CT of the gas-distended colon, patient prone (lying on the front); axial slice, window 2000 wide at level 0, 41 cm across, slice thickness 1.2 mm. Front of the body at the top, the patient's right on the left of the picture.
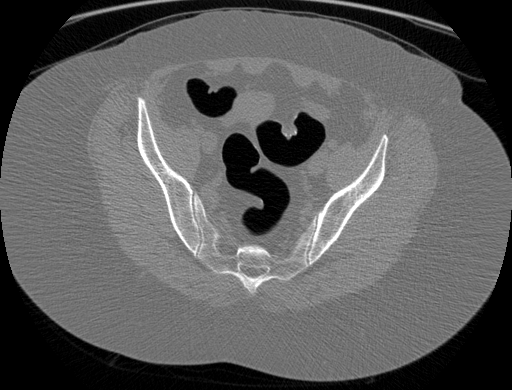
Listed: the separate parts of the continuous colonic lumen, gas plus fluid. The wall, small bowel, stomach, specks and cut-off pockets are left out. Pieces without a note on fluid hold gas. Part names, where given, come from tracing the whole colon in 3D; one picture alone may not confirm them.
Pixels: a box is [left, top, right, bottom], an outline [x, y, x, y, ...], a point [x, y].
The slice lies about 8 cm below the top of the iliac crests. The open lumen of the colon shows in 2 places.
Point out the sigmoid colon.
On the patient's left, outline [300, 113, 304, 113, 322, 125, 323, 140, 307, 158, 297, 164, 285, 165, 272, 161, 261, 148, 257, 128, 265, 122, 275, 122, 280, 125, 280, 132, 288, 141, 298, 133, 295, 121], 2.1 cm wide.
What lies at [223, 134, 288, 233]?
Upper rectum or lowest sigmoid colon, 2.6 cm wide.
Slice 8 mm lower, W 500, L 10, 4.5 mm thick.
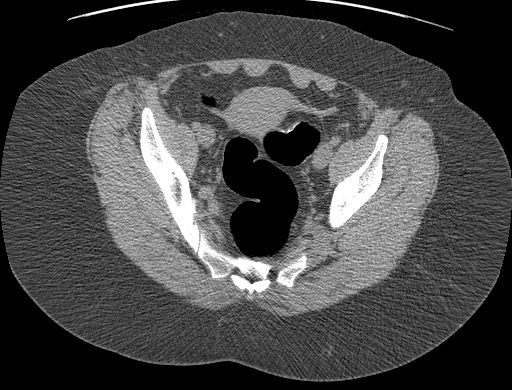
Colon lumen: 2 pieces.
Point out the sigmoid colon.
On the patient's left, [266, 124, 317, 164], 2.3 cm wide.
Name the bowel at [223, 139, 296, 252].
Rectum near the sigmoid colon, 3.8 cm wide.
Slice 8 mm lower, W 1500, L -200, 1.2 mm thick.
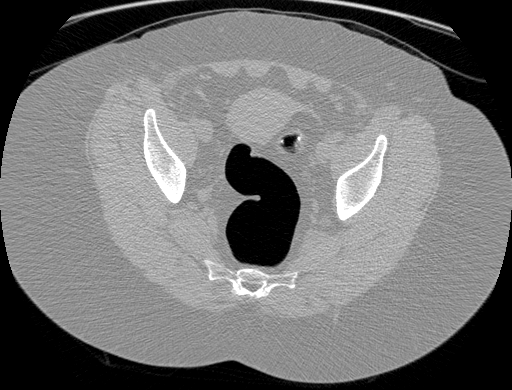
One piece of colon lumen.
1. Rectum near the sigmoid colon, near the midline: [226, 144, 299, 265]; 4.9 cm wide.